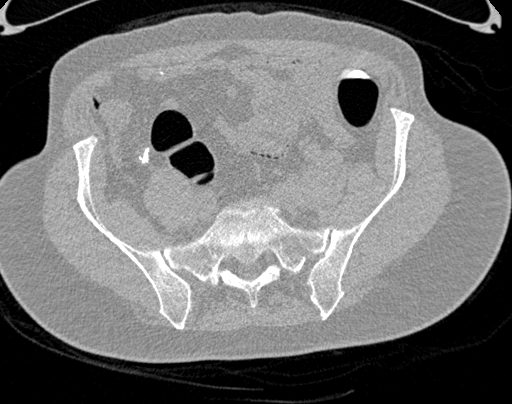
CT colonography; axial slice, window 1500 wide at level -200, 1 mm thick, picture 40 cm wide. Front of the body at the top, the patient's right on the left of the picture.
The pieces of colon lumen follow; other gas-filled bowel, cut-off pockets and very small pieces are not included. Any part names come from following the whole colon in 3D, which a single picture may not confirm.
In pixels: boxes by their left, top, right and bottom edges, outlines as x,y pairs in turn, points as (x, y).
Position: prone, as the fluid layers on the anterior side.
The slice lies about 6 cm below the top of the iliac crests. Colon lumen: 3 pieces.
| Part | Side | Place | Width | Content |
| --- | --- | --- | --- | --- |
| sigmoid colon | on the patient's right | (l=152, t=111, r=191, b=150) | 2.6 cm | gas only |
| sigmoid colon | on the patient's right | outline (195,142,201,143,206,148,212,157,213,165,209,171,196,173,189,177,171,163,170,157,174,153) | 2.3 cm | gas only |
| sigmoid colon | on the patient's left | (l=338, t=70, r=377, b=126) | 3.0 cm | about 15% fluid, tagged (1290 HU), up to 8 mm deep, fluid at (l=341, t=70, r=369, b=79) |